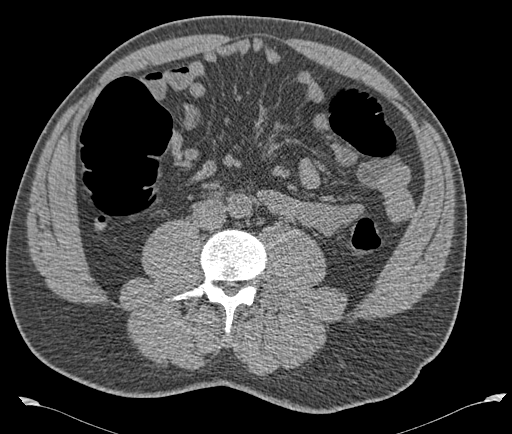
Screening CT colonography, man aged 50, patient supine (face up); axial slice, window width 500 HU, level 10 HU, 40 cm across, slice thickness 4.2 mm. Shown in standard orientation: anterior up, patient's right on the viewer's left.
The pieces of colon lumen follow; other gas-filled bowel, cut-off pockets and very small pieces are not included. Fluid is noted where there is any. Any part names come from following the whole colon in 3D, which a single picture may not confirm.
Boxes give (left top right bottom), outlines (x y x y ...) and points (x y), in pixels.
Height: about 3 cm above the iliac crests. The open lumen of the colon shows in 4 places.
1. Stretch from the ascending colon to the cecum, on the patient's right: (81 78 170 213); 5.6 cm wide.
2. Ascending colon near the hepatic flexure, on the patient's right: (111 214 137 219); 0.3 cm wide.
3. Transverse colon, on the patient's left: outline (349 92 354 92 355 96 365 94 365 101 370 99 378 106 379 109 373 115 380 114 381 122 393 137 392 146 386 153 363 152 332 127 332 108 342 95); 3.2 cm wide.
4. Descending colon, on the patient's left: (353 219 379 252); 1.8 cm wide; a trace of fluid.
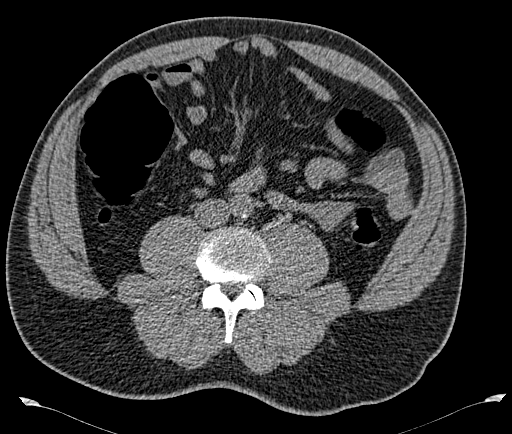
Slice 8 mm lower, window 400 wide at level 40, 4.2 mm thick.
3 separate pieces of colon lumen.
1. Stretch from the ascending colon to the cecum, on the patient's right: (82 77 172 196); 6.0 cm wide.
2. Transverse colon, on the patient's left: outline (346 113 358 115 362 120 369 122 368 125 370 127 374 125 381 134 381 141 376 146 369 148 365 146 359 139 356 139 352 132 343 129 341 119); 1.6 cm wide.
3. Descending colon, on the patient's left: outline (365 218 369 218 371 220 373 223 372 229 375 233 378 234 378 237 373 244 361 244 358 242 358 239 354 238 355 233 360 233 364 229 358 223 358 221 360 219); 1.2 cm wide; almost all gas.
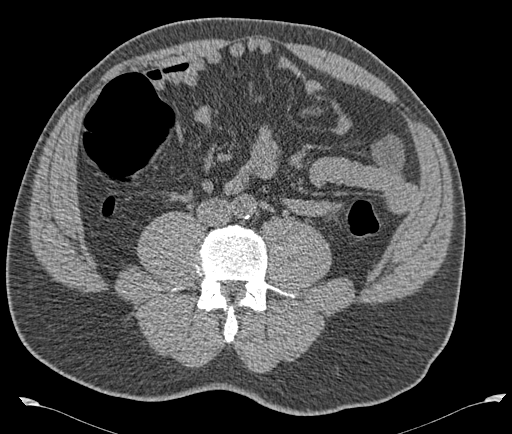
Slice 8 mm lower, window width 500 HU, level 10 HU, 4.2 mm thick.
3 separate pieces of colon lumen.
1. Cecum near the ascending colon, on the patient's right: outline (127 74 139 74 147 80 156 97 172 112 172 121 161 120 139 140 142 145 153 146 142 165 128 174 115 175 89 154 85 135 93 136 95 132 85 125 85 120 104 88); 4.8 cm wide.
2. Cecum, on the patient's right: (104 199 112 213); 0.7 cm wide.
3. Descending colon, on the patient's left: (350 201 377 236); 1.9 cm wide; a trace of fluid.